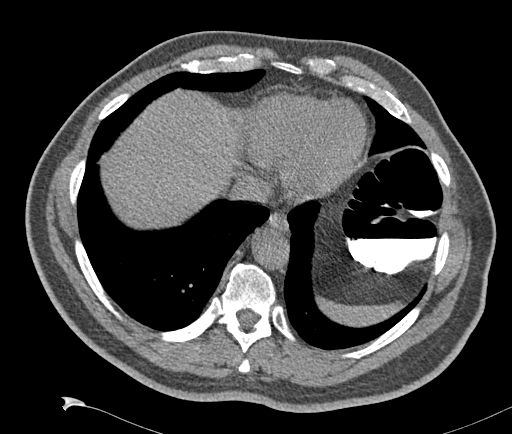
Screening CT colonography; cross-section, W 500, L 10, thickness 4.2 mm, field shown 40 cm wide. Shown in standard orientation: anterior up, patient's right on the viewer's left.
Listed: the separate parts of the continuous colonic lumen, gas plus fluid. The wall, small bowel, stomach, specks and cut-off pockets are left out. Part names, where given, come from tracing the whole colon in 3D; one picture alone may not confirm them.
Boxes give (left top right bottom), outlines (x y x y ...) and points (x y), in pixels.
The fluid lies against the back wall of the bowel, so the patient is supine (face up).
Level: about 21 cm above the top of the iliac crests. One piece of colon lumen.
| Part | Side | Place | Width | Content |
| --- | --- | --- | --- | --- |
| descending colon running into the splenic flexure | on the patient's left | (344 150 441 272) | 3.8 cm | 30% of it is fluid, tagged (580 HU), up to 30 mm deep, fluid at (412 209 435 215) and (347 234 436 272) |